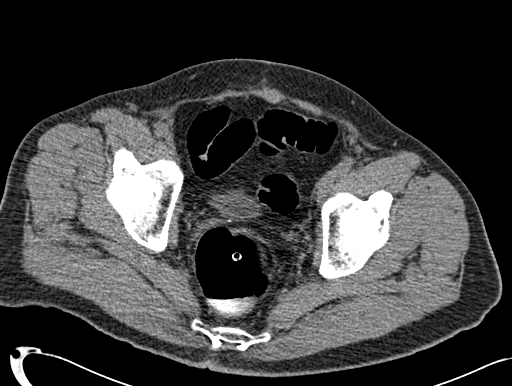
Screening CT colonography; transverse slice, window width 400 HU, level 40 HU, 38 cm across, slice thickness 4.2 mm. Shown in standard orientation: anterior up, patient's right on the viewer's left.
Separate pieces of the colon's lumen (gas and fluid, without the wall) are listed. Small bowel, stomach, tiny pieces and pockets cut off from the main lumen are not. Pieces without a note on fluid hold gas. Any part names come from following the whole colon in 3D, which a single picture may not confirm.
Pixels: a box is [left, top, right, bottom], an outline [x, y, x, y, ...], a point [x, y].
Position: supine (lying on the back), as the fluid layers on the back side.
Level: about 12 cm below the top of the iliac crests. The open lumen of the colon shows in 3 places.
1. Rectum near the sigmoid colon: [197, 229, 251, 313]; 3.7 cm wide; fluid fills about 20%, tagged (230 HU), up to 13 mm deep, fluid at [206, 296, 249, 313].
2. Sigmoid colon, near the midline: outline [271, 111, 291, 114, 302, 119, 306, 126, 310, 121, 316, 125, 321, 123, 329, 137, 328, 146, 324, 150, 319, 150, 319, 144, 315, 142, 312, 149, 308, 150, 298, 147, 299, 140, 297, 138, 293, 139, 292, 144, 289, 142, 288, 136, 285, 134, 279, 138, 278, 142, 281, 145, 263, 137, 259, 125, 265, 119, 265, 115]; 1.9 cm wide.
3. Sigmoid colon, near the midline: outline [277, 175, 284, 176, 293, 185, 292, 191, 297, 197, 297, 202, 295, 205, 286, 212, 282, 212, 263, 201, 260, 196, 261, 192, 266, 195, 273, 192, 275, 189, 274, 187, 267, 184, 265, 180, 270, 176]; 1.8 cm wide.